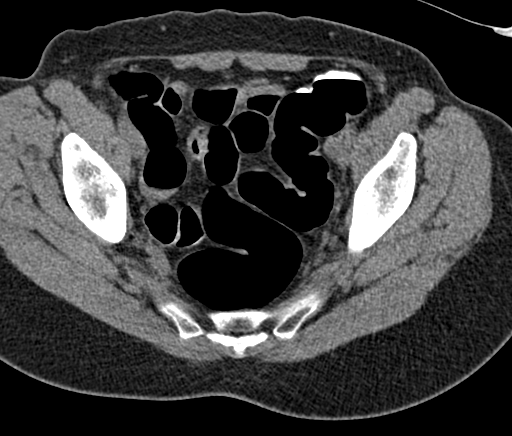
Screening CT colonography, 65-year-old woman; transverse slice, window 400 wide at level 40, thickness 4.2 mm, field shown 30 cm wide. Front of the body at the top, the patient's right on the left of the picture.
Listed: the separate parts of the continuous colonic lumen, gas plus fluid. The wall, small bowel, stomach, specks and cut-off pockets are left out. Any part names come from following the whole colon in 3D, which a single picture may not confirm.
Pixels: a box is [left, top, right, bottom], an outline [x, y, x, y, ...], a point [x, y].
Position: prone (lying on the front), as the fluid layers on the front side.
Level: about 9 cm below the top of the iliac crests. Colon lumen: 2 pieces.
Upper rectum or lowest sigmoid colon, near the midline, at outline [217, 190, 282, 227, 298, 244, 299, 257, 293, 272, 278, 291, 260, 303, 215, 306, 190, 290, 181, 277, 185, 260, 202, 252, 250, 256, 245, 246, 225, 242, 209, 232, 205, 211, 210, 196]: 3.1 cm wide, gas only. Sigmoid colon, on the patient's left, at outline [330, 72, 357, 77, 363, 102, 356, 111, 345, 109, 343, 123, 331, 132, 319, 133, 307, 124, 297, 125, 299, 132, 315, 141, 305, 156, 324, 163, 323, 176, 331, 185, 331, 203, 325, 219, 301, 229, 243, 196, 240, 183, 247, 175, 263, 174, 299, 199, 308, 196, 308, 191, 299, 186, 275, 156, 276, 120, 286, 98, 294, 94, 312, 95, 316, 78]: 2.3 cm wide, about 5% fluid, tagged bright, near 790 HU, up to 6 mm deep, fluid at [316, 72, 358, 82].